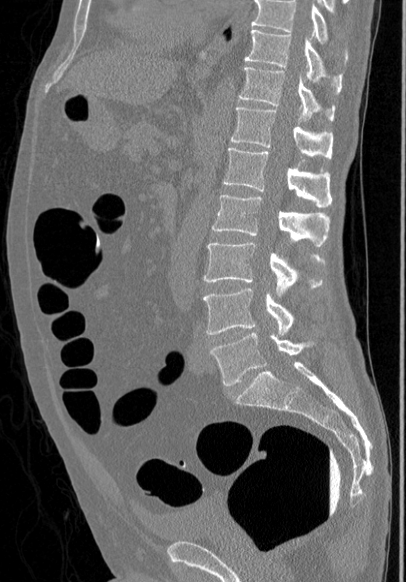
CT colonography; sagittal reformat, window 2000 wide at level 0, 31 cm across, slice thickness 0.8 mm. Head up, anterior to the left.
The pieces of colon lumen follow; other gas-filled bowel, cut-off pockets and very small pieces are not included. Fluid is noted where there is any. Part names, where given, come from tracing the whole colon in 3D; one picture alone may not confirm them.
Boxes give (left top right bottom), outlines (x y x y ...) and points (x y), in pixels.
The fluid lies against the back wall of the bowel, so the patient is supine (lying on the back).
The plane lies in the midline. The open lumen of the colon shows in 4 places.
Transverse colon at (34 209 101 286): 4.3 cm wide, gas-filled; some tagged residue lies along the wall. Sigmoid colon at (137 459 201 506): 2.8 cm wide. Upper rectum or lowest sigmoid colon at (197 422 252 475): 3.8 cm wide. Rectum at (228 426 340 550): 6.6 cm wide, fluid fills about 5%, contrast-tagged, about 950 HU, up to 10 mm deep, fluid at (328 451 340 518).